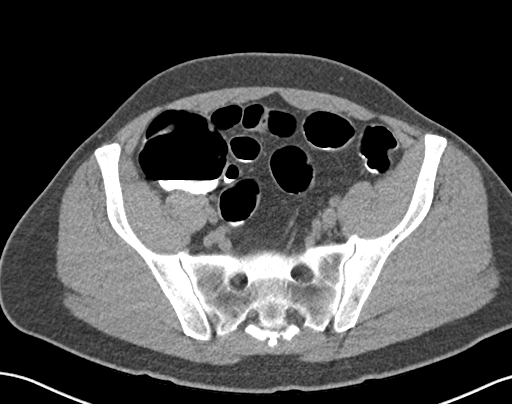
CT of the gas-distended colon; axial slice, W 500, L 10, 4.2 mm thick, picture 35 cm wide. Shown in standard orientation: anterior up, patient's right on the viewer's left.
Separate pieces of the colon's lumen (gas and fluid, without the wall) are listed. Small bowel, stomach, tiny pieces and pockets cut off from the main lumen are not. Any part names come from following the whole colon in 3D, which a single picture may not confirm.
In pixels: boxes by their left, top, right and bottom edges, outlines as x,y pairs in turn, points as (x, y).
Position: supine (lying on the back), as the fluid layers on the back side.
Level: about 7 cm below the iliac crests. Colon lumen: 8 pieces.
1. Cecum, on the patient's right: (l=140, t=114, r=226, b=193); 4.1 cm wide; 15% of it is fluid, tagged (850 HU), up to 12 mm deep, fluid at (l=154, t=176, r=219, b=193).
2. Cecum, on the patient's right: (l=148, t=111, r=176, b=135); 0.7 cm wide; gas only.
3. Sigmoid colon, near the midline: (l=221, t=189, r=254, b=218); 2.0 cm wide; gas-filled, no fluid.
4. Cecum, near the midline: (l=225, t=166, r=237, b=181); 0.7 cm wide; a trace of fluid.
5. Sigmoid colon, near the midline: (l=239, t=181, r=256, b=190); 0.5 cm wide; filled with gas.
6. Sigmoid colon, on the patient's left: (l=271, t=147, r=310, b=190); 2.2 cm wide; filled with gas.
7. Sigmoid colon, on the patient's left: (l=305, t=113, r=352, b=146); 2.2 cm wide; gas only.
8. Junction of the sigmoid and descending colon, on the patient's left: outline (377,127,385,129,395,143,392,146,387,146,384,148,383,153,387,164,382,169,370,166,368,164,369,158,364,153,368,130); 1.5 cm wide; gas, with bright residue at its wall.
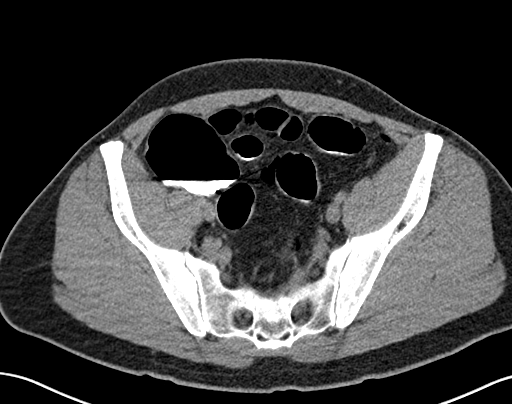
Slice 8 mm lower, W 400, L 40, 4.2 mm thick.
4 separate pieces of colon lumen.
1. Cecum, on the patient's right: (l=148, t=115, r=237, b=194); 4.7 cm wide; fluid fills about 15%, contrast-tagged, about 740 HU, up to 12 mm deep, fluid at (l=161, t=178, r=233, b=194).
2. Sigmoid colon, near the midline: (l=218, t=184, r=252, b=226); 2.0 cm wide; filled with gas.
3. Sigmoid colon, on the patient's left: (l=279, t=155, r=315, b=197); 2.5 cm wide; filled with gas.
4. Sigmoid colon, on the patient's left: (l=311, t=118, r=363, b=151); 2.1 cm wide; filled with gas.
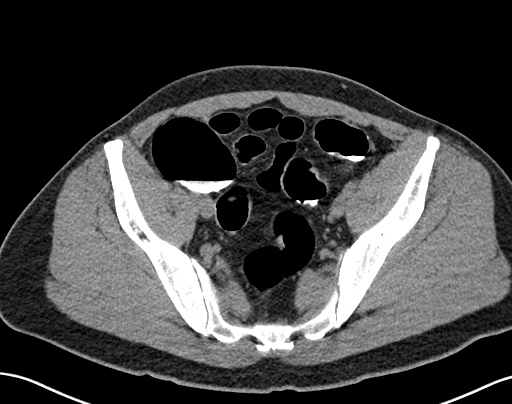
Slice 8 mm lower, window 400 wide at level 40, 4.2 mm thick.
The open lumen of the colon shows in 5 places.
1. Cecum, on the patient's right: (l=153, t=119, r=234, b=193); 4.2 cm wide; 15% of it is fluid, contrast-tagged, about 430 HU, up to 11 mm deep, fluid at (l=172, t=178, r=231, b=193).
2. Sigmoid colon, near the midline: (l=217, t=201, r=246, b=227); 1.6 cm wide; no fluid.
3. Sigmoid colon near the rectum, on the patient's left: outline (289,217,303,221,311,234,311,249,307,259,293,270,283,272,270,282,253,278,248,269,250,258,271,249,282,252,287,247,284,231,278,230,278,224); 2.0 cm wide; no fluid.
4. Sigmoid colon, on the patient's left: (l=285, t=161, r=323, b=204); 2.0 cm wide; 10% of it is fluid, tagged (310 HU), up to 6 mm deep, fluid at (l=296, t=197, r=317, b=204).
5. Sigmoid colon, on the patient's left: (l=317, t=120, r=367, b=154); 1.9 cm wide; gas-filled; some tagged residue lies along the wall.